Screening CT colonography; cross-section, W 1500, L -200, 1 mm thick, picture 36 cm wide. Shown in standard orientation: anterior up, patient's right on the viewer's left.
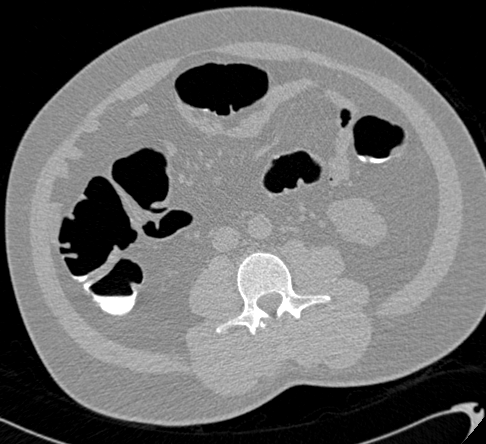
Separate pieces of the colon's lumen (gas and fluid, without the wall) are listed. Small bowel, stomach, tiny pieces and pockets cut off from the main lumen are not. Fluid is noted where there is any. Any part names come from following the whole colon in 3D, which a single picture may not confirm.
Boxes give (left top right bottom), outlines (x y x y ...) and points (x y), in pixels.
Position: supine (lying on the back), as the fluid layers on the posterior side.
The slice lies about 5 cm above the top of the iliac crests. Colon lumen: 6 pieces.
| Part | Side | Place | Width | Content |
| --- | --- | --- | --- | --- |
| cecum-ascending junction | on the patient's right | outline (95 177 102 177 111 185 136 236 122 249 113 244 99 266 77 275 72 273 65 258 76 259 79 255 61 252 60 248 69 249 71 243 59 240 60 230 64 218 73 220 76 205 88 199 84 192) | 3.9 cm | gas-filled; some tagged residue lies along the wall |
| cecum-ascending junction | on the patient's right | outline (121 259 136 264 140 269 141 279 140 282 133 280 128 282 131 293 134 294 131 307 122 314 113 314 101 307 94 297 95 292 91 286 106 276) | 2.6 cm | 35% of it is fluid, contrast-tagged, about 890 HU, up to 16 mm deep, fluid at (94 293 134 314) |
| cecum | on the patient's right | (112 149 167 212) | 3.4 cm | gas |
| transverse colon | on the patient's right | (175 63 267 114) | 3.3 cm | gas |
| sigmoid colon | near the midline | outline (297 152 306 153 312 162 319 167 316 179 306 182 300 176 293 187 285 186 277 192 267 188 265 177 274 166 273 161 281 156 289 156) | 2.0 cm | gas |
| descending colon | on the patient's left | (353 116 402 162) | 2.9 cm | about 10% fluid, tagged (660 HU), up to 7 mm deep, fluid at (358 154 387 162) |